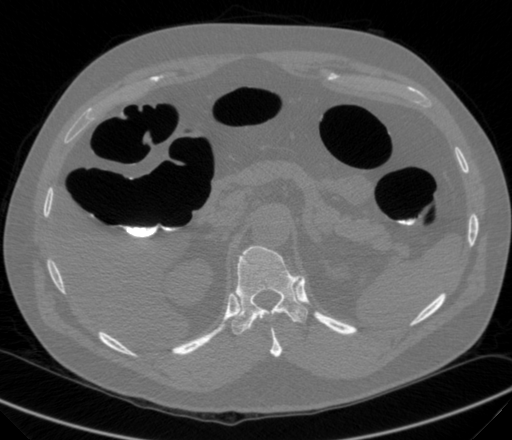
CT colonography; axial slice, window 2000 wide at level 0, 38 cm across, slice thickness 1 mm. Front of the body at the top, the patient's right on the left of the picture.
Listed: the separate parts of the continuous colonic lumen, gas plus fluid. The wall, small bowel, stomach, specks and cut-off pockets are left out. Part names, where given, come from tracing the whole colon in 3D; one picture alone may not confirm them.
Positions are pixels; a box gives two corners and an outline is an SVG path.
Position: supine (face up), as the fluid layers on the back side.
The slice lies about 16 cm above the top of the iliac crests. Colon lumen: 5 pieces.
1. Transverse colon running into the right colic (hepatic) flexure, on the patient's right: outline M181 138H202L208 143L212 174L208 195L178 229H158L142 237L132 235L84 208L68 189L69 175L79 169L106 171L132 181L149 175L165 161L184 166V161L170 155L171 145Z; 4.4 cm wide; about 5% fluid, tagged (930 HU), up to 13 mm deep, fluid at x1=116 y1=221 x2=181 y2=237.
2. Transverse colon, on the patient's right: outline M158 105L173 108L176 123L171 132L158 142L153 141L149 129L144 131L141 143L149 149L142 158L123 162L96 153L91 144L99 125L113 118L126 120L129 116L125 109L129 106H136L141 113L144 106L155 109Z; 3.1 cm wide; gas only.
3. Transverse colon, near the midline: x1=214 y1=88 x2=280 y2=125; 2.7 cm wide; gas only.
4. Transverse colon near the left colic (splenic) flexure, on the patient's left: x1=320 y1=106 x2=390 y2=168; 4.1 cm wide; gas-filled, no fluid.
5. Descending colon, on the patient's left: x1=375 y1=168 x2=435 y2=218; 3.4 cm wide; gas-filled; some tagged residue lies along the wall.